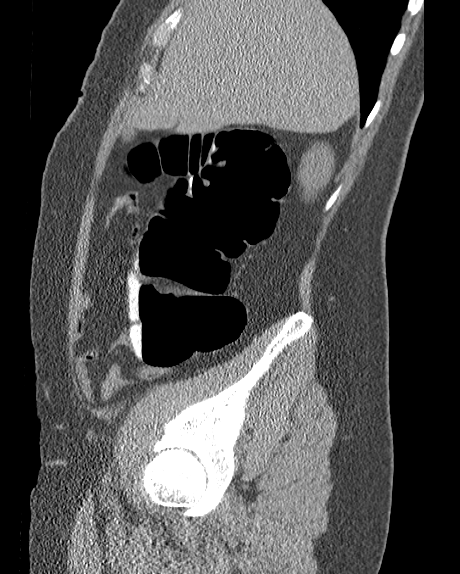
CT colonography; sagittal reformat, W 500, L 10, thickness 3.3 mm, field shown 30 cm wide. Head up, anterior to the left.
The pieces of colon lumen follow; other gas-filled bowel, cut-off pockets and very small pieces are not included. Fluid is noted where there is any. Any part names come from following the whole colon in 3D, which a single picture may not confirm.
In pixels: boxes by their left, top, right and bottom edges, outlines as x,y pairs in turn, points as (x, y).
Patient prone (face down): fluid settles along the front wall.
The plane lies 9 cm right of the midline. The open lumen of the colon shows in 5 places.
| Part | Place | Width | Content |
| --- | --- | --- | --- |
| cecum | (l=127, t=284, r=245, b=365) | 4.3 cm | fluid fills about 15%, contrast-tagged, about 290 HU, up to 11 mm deep, fluid at (l=127, t=284, r=143, b=357) |
| ascending colon near the cecum | outline (235,130,268,136,264,153,277,146,284,156,288,184,278,198,269,196,277,208,271,231,253,243,242,238,245,245,237,255,212,247,228,266,219,291,164,274,129,273,153,219,176,221,162,212,169,212,168,197,177,184,186,183,182,195,194,200,194,178,208,189,212,180,204,169,226,167,227,156,213,159,222,145,216,139) | 4.3 cm | a little fluid, near 100 HU, fluid at (l=129, t=250, r=141, b=273) |
| transverse colon running into the right colic (hepatic) flexure | (l=129, t=146, r=159, b=179) | 1.9 cm | gas |
| right colic (hepatic) flexure | (l=160, t=138, r=186, b=173) | 1.6 cm | gas |
| right colic (hepatic) flexure | (l=190, t=136, r=199, b=172) | 0.5 cm | gas |